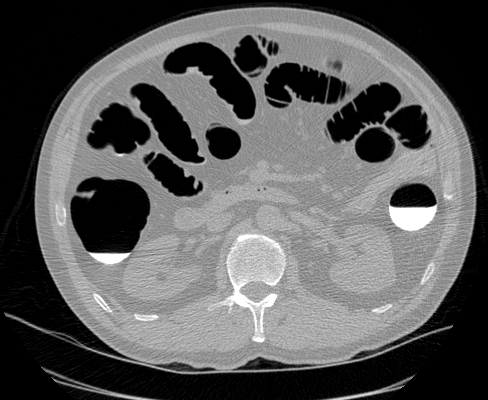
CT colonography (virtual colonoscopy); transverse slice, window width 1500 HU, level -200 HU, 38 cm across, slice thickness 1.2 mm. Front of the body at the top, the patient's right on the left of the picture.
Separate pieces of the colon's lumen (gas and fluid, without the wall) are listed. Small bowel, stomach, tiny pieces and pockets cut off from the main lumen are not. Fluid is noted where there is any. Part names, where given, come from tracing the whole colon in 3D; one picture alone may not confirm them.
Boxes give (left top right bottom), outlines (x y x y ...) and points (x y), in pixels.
Position: supine (lying on the back), as the fluid layers on the posterior side.
Height: about 10 cm above the top of the iliac crests. 3 separate pieces of colon lumen.
1. Ascending colon near the hepatic flexure, on the patient's right: (71 178 149 263); 4.8 cm wide; fluid fills about 5%, tagged (1120 HU), up to 10 mm deep, fluid at (90 251 128 263).
2. Transverse colon, on the patient's right: outline (112 104 127 108 134 118 143 122 148 128 149 136 141 144 135 140 133 142 135 147 129 152 117 152 110 142 102 147 95 147 88 141 89 134 95 133 92 129 95 122 103 120 100 115); 2.7 cm wide.
3. Descending colon, on the patient's left: (390 184 435 230); 3.4 cm wide; 55% of it is fluid, contrast-tagged, about 1160 HU, up to 21 mm deep, fluid at (390 204 435 230).